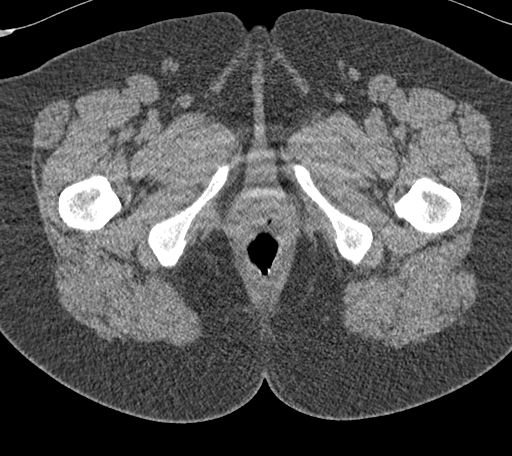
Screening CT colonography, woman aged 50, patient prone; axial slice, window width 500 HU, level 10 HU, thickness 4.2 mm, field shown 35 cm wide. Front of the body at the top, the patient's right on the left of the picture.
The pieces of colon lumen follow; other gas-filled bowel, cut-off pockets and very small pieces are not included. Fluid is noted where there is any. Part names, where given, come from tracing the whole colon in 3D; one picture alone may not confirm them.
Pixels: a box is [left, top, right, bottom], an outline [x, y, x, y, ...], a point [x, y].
Level: about 19 cm below the top of the iliac crests. The open lumen of the colon shows in one place.
Rectum, near the midline, at outline [264, 236, 275, 244, 275, 248, 270, 264, 268, 265, 266, 263, 262, 263, 260, 267, 252, 258, 250, 251, 253, 245, 257, 242, 257, 240, 263, 239]: 1.5 cm wide.